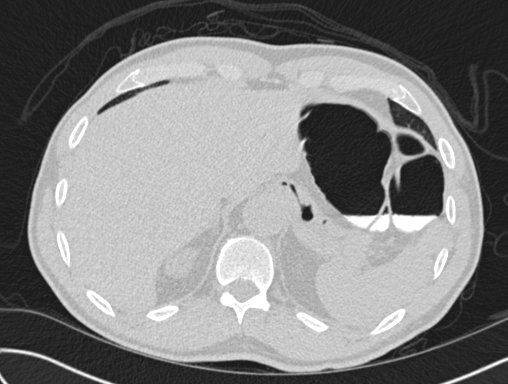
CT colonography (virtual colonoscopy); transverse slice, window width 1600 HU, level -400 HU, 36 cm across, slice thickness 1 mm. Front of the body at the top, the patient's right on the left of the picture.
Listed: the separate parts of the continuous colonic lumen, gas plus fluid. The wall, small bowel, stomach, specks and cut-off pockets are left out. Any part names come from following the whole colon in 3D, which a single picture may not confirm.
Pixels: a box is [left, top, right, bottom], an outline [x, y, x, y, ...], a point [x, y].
The fluid lies against the posterior wall of the bowel, so the patient is supine.
Level: about 16 cm above the top of the iliac crests. The open lumen of the colon shows in 3 places.
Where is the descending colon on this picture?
On the patient's left, [390, 155, 443, 231], 3.2 cm wide, fluid fills about 20%, contrast-tagged, about 490 HU, up to 13 mm deep, fluid at [392, 213, 438, 231]; on the patient's left, [398, 136, 422, 154], 1.2 cm wide, no fluid.
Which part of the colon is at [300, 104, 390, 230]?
Left colic (splenic) flexure running into the transverse colon, 5.3 cm wide, fluid fills about 5%, tagged bright, near 440 HU, up to 13 mm deep, fluid at [349, 213, 380, 230].